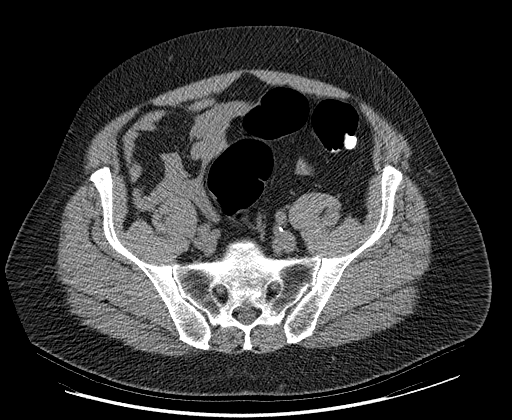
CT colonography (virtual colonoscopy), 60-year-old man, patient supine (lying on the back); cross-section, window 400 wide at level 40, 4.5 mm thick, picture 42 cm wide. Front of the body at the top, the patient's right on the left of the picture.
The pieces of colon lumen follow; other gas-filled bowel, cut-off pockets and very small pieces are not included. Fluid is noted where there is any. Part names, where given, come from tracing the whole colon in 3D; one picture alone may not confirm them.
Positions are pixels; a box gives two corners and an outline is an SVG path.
Height: about 7 cm below the top of the iliac crests. The open lumen of the colon shows in 4 places.
Sigmoid colon, near the midline, at x1=209 y1=143 x2=271 y2=212: 3.8 cm wide. Sigmoid colon, near the midline, at x1=245 y1=89 x2=307 y2=137: 3.4 cm wide. Sigmoid colon, on the patient's left, at x1=313 y1=101 x2=356 y2=146: 2.1 cm wide. Sigmoid colon, on the patient's left, at x1=344 y1=136 x2=354 y2=148: 0.9 cm wide, fluid-filled, almost no gas, tagged bright, near 620 HU.